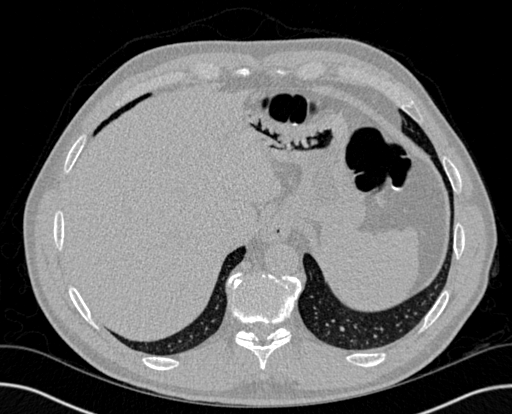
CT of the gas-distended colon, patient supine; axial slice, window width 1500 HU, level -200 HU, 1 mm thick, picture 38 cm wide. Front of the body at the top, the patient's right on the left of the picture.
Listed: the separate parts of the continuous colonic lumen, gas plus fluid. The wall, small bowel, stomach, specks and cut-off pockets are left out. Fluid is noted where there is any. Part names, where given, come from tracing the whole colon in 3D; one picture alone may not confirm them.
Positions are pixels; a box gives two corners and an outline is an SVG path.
Height: about 19 cm above the iliac crests. Colon lumen: 2 pieces.
1. Transverse colon, near the midline: x1=269 y1=94 x2=306 y2=122; 1.8 cm wide.
2. Left colic (splenic) flexure, on the patient's left: x1=346 y1=128 x2=410 y2=191; 2.9 cm wide.